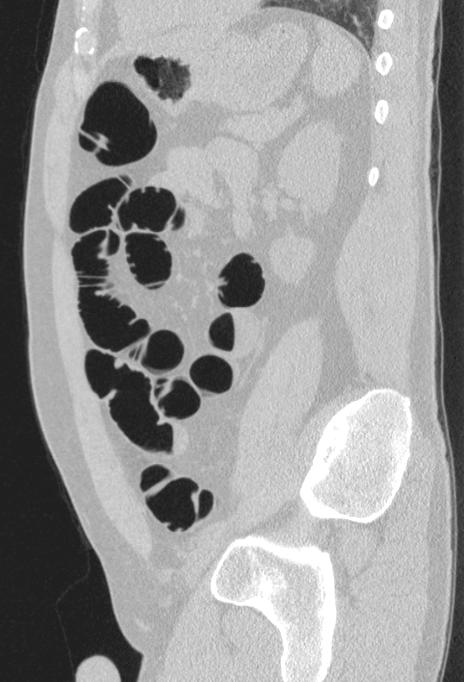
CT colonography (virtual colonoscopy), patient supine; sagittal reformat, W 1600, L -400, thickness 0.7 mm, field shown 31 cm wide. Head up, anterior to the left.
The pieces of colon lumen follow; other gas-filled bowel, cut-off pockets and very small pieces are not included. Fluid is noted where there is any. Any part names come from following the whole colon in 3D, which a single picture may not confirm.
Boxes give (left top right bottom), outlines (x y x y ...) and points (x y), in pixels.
The plane lies 6 cm left of the midline. Colon lumen: 5 pieces.
Transverse colon at (80 134 95 150): 0.6 cm wide. Transverse colon at (81 82 155 164): 3.3 cm wide. Sigmoid colon at outline (155 465 157 467 167 470 167 474 146 489 143 489 141 487 143 477 142 474 146 469 154 467): 1.1 cm wide. Sigmoid colon at outline (180 478 187 478 196 484 196 488 189 495 194 519 185 529 178 526 172 530 169 527 170 521 164 520 162 522 151 510 147 500 159 493 167 484): 2.3 cm wide. Sigmoid colon at (199 490 211 517): 0.8 cm wide.